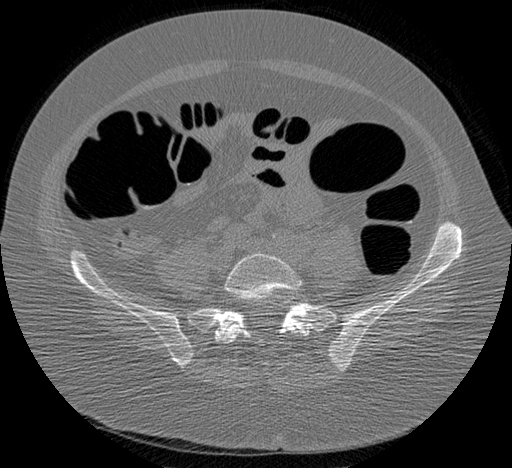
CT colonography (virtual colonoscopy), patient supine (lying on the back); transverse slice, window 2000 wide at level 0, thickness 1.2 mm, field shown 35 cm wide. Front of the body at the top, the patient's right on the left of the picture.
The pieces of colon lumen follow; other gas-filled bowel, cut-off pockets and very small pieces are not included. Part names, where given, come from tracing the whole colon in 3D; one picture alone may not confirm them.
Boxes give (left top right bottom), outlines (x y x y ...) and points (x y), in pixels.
Height: about 3 cm below the top of the iliac crests. Colon lumen: 9 pieces.
1. Colon, on the patient's right: (65 111 175 218); 4.1 cm wide; no fluid.
2. Colon, on the patient's right: (172 134 181 159); 0.4 cm wide; gas only.
3. Colon, on the patient's right: outline (189 137 206 150 210 160 203 168 197 179 184 182 179 179 177 171 184 146); 1.8 cm wide; gas-filled, no fluid.
4. Colon, on the patient's right: (181 104 192 128); 0.7 cm wide; filled with gas.
5. Colon, on the patient's right: (195 104 201 126); 0.5 cm wide; gas only.
6. Colon, on the patient's right: (205 103 215 125); 0.8 cm wide; filled with gas.
7. Colon, on the patient's left: (310 123 404 191); 4.4 cm wide; gas-filled, no fluid.
8. Colon, on the patient's left: (361 225 409 274); 3.0 cm wide; gas only.
9. Colon, on the patient's left: (366 185 419 220); 2.2 cm wide; gas-filled, no fluid.